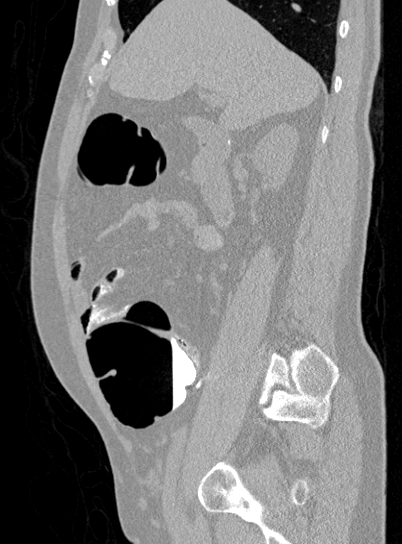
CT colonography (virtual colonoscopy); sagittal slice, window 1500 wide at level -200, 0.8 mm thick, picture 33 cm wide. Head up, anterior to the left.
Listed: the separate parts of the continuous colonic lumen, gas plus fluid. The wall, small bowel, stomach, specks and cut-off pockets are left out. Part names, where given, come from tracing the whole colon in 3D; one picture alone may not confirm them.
Pixels: a box is [left, top, right, bottom], an outline [x, y, x, y, ...], a point [x, y].
Patient supine (face up): fluid settles along the posterior wall.
The plane lies 6 cm right of the midline. 3 separate pieces of colon lumen.
Transverse colon running into the hepatic flexure at [78, 113, 165, 185]: 4.7 cm wide, gas-filled, no fluid. Cecum at [86, 322, 195, 428]: 5.9 cm wide, about 15% fluid, contrast-tagged, about 1560 HU, up to 24 mm deep, fluid at [167, 338, 195, 408]. Cecum near the ascending colon at [125, 302, 169, 329]: 2.0 cm wide, gas, with bright residue at its wall.